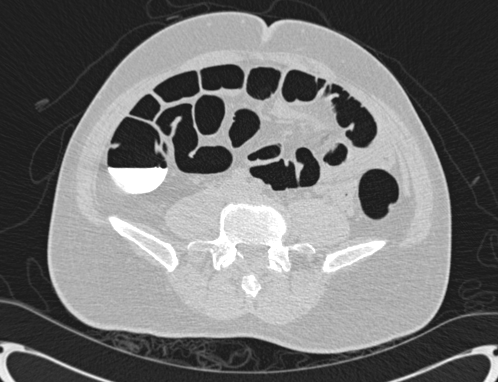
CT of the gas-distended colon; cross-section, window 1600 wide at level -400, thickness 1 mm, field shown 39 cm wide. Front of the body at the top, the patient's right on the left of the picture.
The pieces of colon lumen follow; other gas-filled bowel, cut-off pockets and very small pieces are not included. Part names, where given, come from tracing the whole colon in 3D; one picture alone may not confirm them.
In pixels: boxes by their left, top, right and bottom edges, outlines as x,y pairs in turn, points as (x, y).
The fluid lies against the posterior wall of the bowel, so the patient is supine (face up).
Level: about 1 cm below the top of the iliac crests. Colon lumen: 4 pieces.
Colon, on the patient's right, at (l=108, t=117, r=165, b=193): 3.8 cm wide, fluid fills about 40%, contrast-tagged, about 850 HU, up to 22 mm deep, fluid at (l=109, t=166, r=165, b=193). Colon, near the midline, at outline (281,159,285,167,289,165,289,162,292,163,297,186,286,186,284,189,273,189,270,183,266,183,260,177,254,176,250,171,250,168,252,167,265,166,278,162): 1.8 cm wide, gas only. Colon, on the patient's left, at (l=296, t=148, r=318, b=186): 1.4 cm wide, gas-filled, no fluid. Colon, on the patient's left, at (l=359, t=169, r=397, b=218): 2.9 cm wide, gas-filled, no fluid.
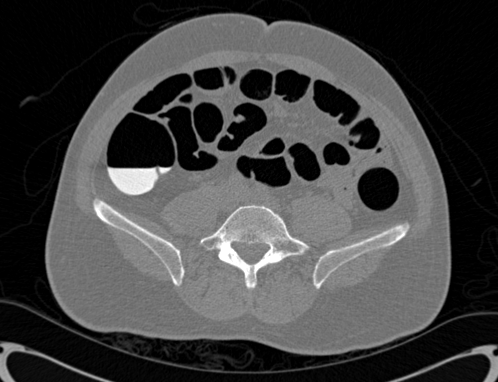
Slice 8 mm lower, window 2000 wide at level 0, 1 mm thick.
Colon lumen: 4 pieces.
Colon, on the patient's right, at (l=107, t=113, r=174, b=195): 4.8 cm wide, fluid fills about 30%, contrast-tagged, about 840 HU, up to 24 mm deep, fluid at (l=108, t=165, r=169, b=195). Colon, near the midline, at (l=237, t=156, r=290, b=185): 2.0 cm wide, gas only. Colon, on the patient's left, at (l=289, t=143, r=319, b=179): 1.7 cm wide, filled with gas. Colon, on the patient's left, at (l=358, t=168, r=398, b=209): 3.1 cm wide, gas-filled, no fluid.
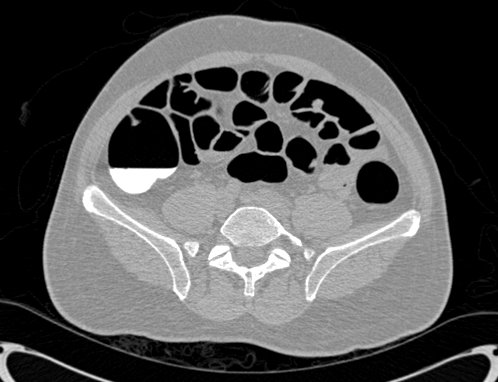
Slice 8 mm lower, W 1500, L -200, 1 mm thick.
The open lumen of the colon shows in 4 places.
Colon, on the patient's right, at (l=109, t=108, r=177, b=193): 4.6 cm wide, fluid fills about 25%, tagged bright, near 840 HU, up to 22 mm deep, fluid at (l=111, t=166, r=174, b=193). Colon, near the midline, at (l=227, t=152, r=286, b=181): 2.2 cm wide, no fluid. Colon, on the patient's left, at (l=286, t=138, r=315, b=172): 1.9 cm wide, gas only. Colon, on the patient's left, at (l=357, t=162, r=397, b=202): 3.0 cm wide, filled with gas.